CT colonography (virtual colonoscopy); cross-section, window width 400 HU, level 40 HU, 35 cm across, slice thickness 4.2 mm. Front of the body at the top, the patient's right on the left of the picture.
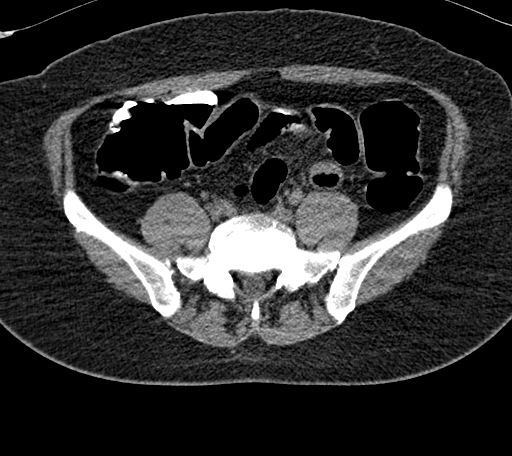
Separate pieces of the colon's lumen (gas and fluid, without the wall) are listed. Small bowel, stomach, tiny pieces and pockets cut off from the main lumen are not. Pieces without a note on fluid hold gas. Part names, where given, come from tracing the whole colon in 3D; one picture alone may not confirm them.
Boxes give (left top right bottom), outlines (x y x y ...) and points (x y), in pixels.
Position: prone, as the fluid layers on the anterior side.
The slice lies about 2 cm below the top of the iliac crests. 2 separate pieces of colon lumen.
Cecum near the ascending colon, on the patient's right, at outline (198 92 212 93 213 105 200 126 181 118 187 165 179 168 176 176 168 176 161 168 157 179 149 179 100 162 98 155 105 142 123 129 119 110 126 103 141 106 145 99 171 100): 4.2 cm wide, fluid fills about 15%, tagged bright, near 740 HU, up to 10 mm deep, fluid at (141 92 213 106) and (119 102 138 121). Sigmoid-descending junction, on the patient's left, at (361 103 420 209): 3.5 cm wide.